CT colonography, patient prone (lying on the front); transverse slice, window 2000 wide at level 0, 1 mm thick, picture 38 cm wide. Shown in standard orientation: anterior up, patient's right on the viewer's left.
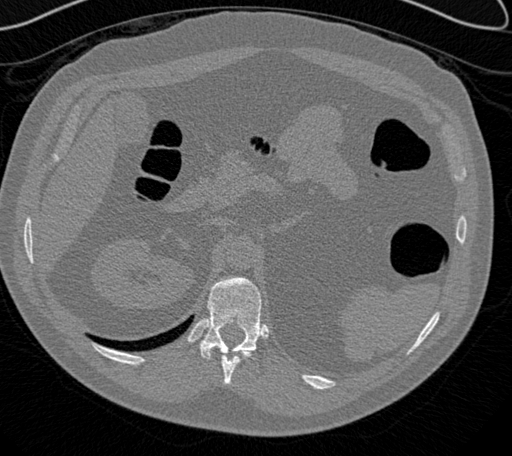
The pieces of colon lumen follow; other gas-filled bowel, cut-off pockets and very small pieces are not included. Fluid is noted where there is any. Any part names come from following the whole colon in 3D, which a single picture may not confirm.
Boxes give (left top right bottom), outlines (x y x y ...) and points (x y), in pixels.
Level: about 14 cm above the top of the iliac crests. Colon lumen: 5 pieces.
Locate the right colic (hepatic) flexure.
On the patient's right, (136 178 169 199), 1.4 cm wide; on the patient's right, (142 149 180 180), 2.1 cm wide; on the patient's right, (151 121 181 146), 1.7 cm wide.
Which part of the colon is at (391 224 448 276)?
Descending colon, 3.8 cm wide.
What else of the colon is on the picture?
Transverse colon, on the patient's left, (371 119 429 170), 3.0 cm wide.
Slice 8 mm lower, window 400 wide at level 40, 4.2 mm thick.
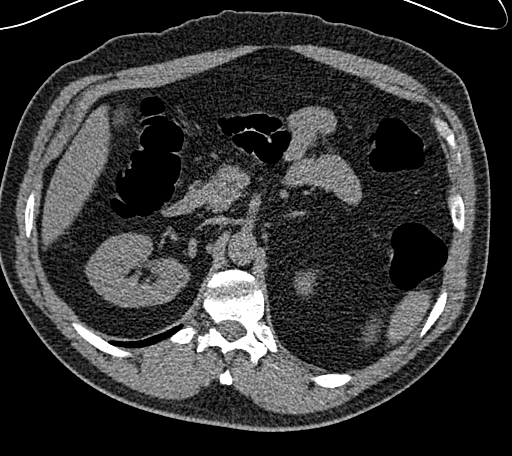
5 separate pieces of colon lumen.
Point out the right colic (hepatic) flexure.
On the patient's right, (113 201 131 215), 0.6 cm wide; on the patient's right, outline (163 124 173 124 181 132 179 149 160 151 178 159 178 173 169 183 172 186 170 196 165 200 156 195 154 198 161 203 156 208 150 208 149 212 139 214 123 198 120 187 126 173 133 167 135 155 146 148 142 142 144 132), 3.1 cm wide; transverse colon running into the right colic (hepatic) flexure, on the patient's right, (144 99 160 113), 1.1 cm wide.
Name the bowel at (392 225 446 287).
Descending colon, 2.8 cm wide.
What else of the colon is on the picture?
Transverse colon, on the patient's left, (370 120 421 170), 2.8 cm wide.
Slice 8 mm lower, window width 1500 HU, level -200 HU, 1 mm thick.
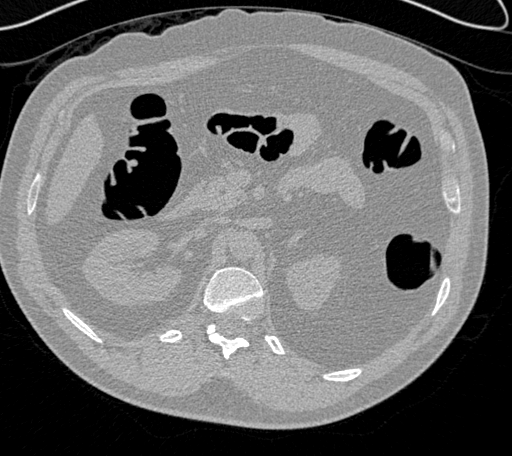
4 separate pieces of colon lumen.
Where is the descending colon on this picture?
On the patient's left, (386 235 431 288), 3.1 cm wide.
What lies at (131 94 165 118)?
Transverse colon running into the right colic (hepatic) flexure, 1.8 cm wide.
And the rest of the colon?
Right colic (hepatic) flexure, on the patient's right, outline (164 120 169 122 165 131 175 142 175 154 180 162 171 195 152 215 144 206 136 204 141 217 128 218 117 209 113 211 119 219 106 216 102 210 107 202 105 181 109 175 109 185 117 184 115 164 123 160 129 174 139 163 134 157 128 159 126 152 147 149 144 145 130 145 130 137 139 134 139 126), 3.4 cm wide.
Transverse colon, on the patient's left, outline (378 121 386 121 393 125 387 131 387 135 394 134 399 130 405 132 397 157 402 154 411 138 414 137 419 145 419 158 409 165 399 167 390 166 385 159 382 159 382 170 379 172 373 170 374 162 372 160 368 162 367 167 363 161 365 139 369 130), 2.1 cm wide.